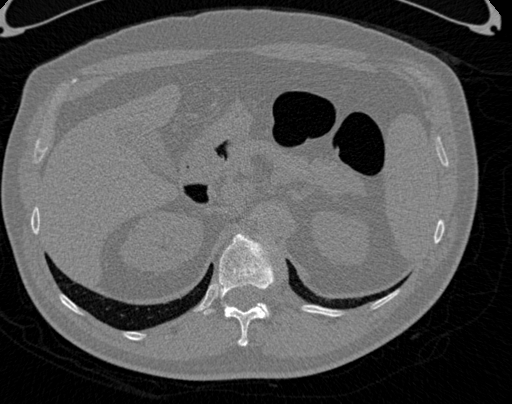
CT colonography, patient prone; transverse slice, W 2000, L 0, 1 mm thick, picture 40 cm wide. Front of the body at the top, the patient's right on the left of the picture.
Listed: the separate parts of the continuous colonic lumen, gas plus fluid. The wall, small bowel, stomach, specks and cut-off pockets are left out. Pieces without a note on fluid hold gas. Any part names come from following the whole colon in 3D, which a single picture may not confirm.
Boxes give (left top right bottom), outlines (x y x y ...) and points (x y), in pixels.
The slice lies about 12 cm above the top of the iliac crests. Colon lumen: 2 pieces.
1. Transverse colon near the splenic flexure, on the patient's left: (273 92 334 146); 3.6 cm wide.
2. Descending colon near the splenic flexure, on the patient's left: (333 112 383 174); 3.4 cm wide.
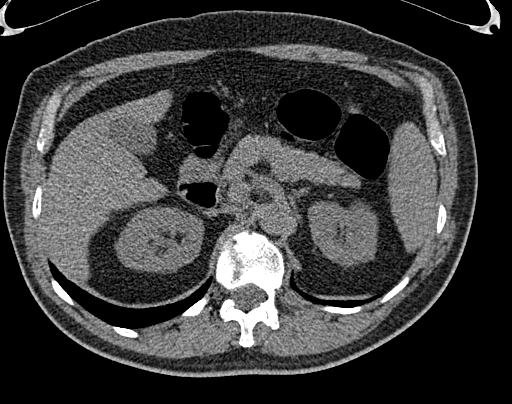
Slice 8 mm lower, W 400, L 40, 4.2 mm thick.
Colon lumen: 3 pieces.
1. Transverse colon, on the patient's right: (185 94 224 143); 2.4 cm wide.
2. Transverse colon, on the patient's left: (279 91 339 138); 3.3 cm wide.
3. Descending colon near the splenic flexure, on the patient's left: (336 116 387 177); 3.6 cm wide.
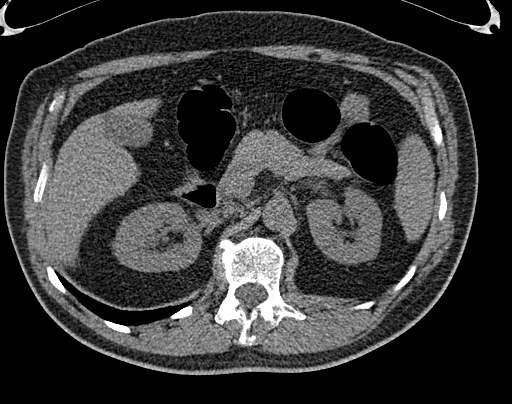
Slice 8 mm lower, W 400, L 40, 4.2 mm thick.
3 separate pieces of colon lumen.
1. Transverse colon, on the patient's right: (178 88 233 167); 3.2 cm wide.
2. Transverse colon, on the patient's left: (283 90 338 140); 3.7 cm wide.
3. Descending colon near the splenic flexure, on the patient's left: (344 125 395 182); 3.4 cm wide.